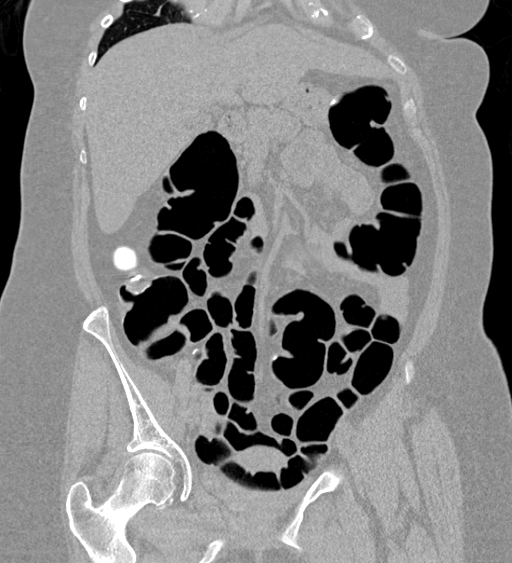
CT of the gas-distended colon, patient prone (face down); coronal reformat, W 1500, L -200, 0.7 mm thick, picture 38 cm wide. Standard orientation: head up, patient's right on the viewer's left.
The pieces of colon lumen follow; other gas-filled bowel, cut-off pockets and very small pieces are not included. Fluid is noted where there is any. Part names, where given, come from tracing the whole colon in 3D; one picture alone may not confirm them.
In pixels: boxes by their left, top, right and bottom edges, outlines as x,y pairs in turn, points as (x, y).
The open lumen of the colon shows in 13 places.
| Part | Side | Place | Width | Content |
| --- | --- | --- | --- | --- |
| cecum | on the patient's right | outline (168,276,179,279,185,288,187,300,179,312,170,313,164,323,153,328,146,338,134,344,127,336,124,321,135,302,124,299,120,289,123,286,135,297,149,288,153,280) | 2.7 cm | gas, with bright residue at its wall |
| cecum | on the patient's right | outline (175,331,180,333,184,338,184,341,178,350,172,354,163,355,157,358,153,358,149,355,148,352,150,351,150,346,168,337) | 1.3 cm | gas |
| transverse colon | on the patient's right | (l=150, t=234, r=191, b=262) | 1.9 cm | gas |
| transverse colon running into the right colic (hepatic) flexure | on the patient's right | (l=158, t=132, r=237, b=238) | 4.0 cm | gas |
| sigmoid colon | on the patient's left | (l=273, t=290, r=334, b=387) | 2.5 cm | gas |
| sigmoid colon | on the patient's left | (l=297, t=397, r=341, b=440) | 2.4 cm | gas |
| transverse colon near the left colic (splenic) flexure | on the patient's left | (l=329, t=86, r=393, b=165) | 2.9 cm | gas |
| transverse colon | on the patient's left | (l=335, t=244, r=348, b=257) | 0.7 cm | gas |
| sigmoid colon | on the patient's left | (l=338, t=389, r=356, b=407) | 1.0 cm | gas |
| transverse colon | on the patient's left | (l=349, t=212, r=419, b=275) | 3.0 cm | gas |
| sigmoid colon near the descending colon | on the patient's left | (l=352, t=342, r=392, b=394) | 2.4 cm | gas |
| transverse colon | on the patient's left | (l=381, t=183, r=420, b=215) | 2.1 cm | gas |
| transverse colon | on the patient's left | (l=383, t=164, r=406, b=180) | 1.1 cm | gas |